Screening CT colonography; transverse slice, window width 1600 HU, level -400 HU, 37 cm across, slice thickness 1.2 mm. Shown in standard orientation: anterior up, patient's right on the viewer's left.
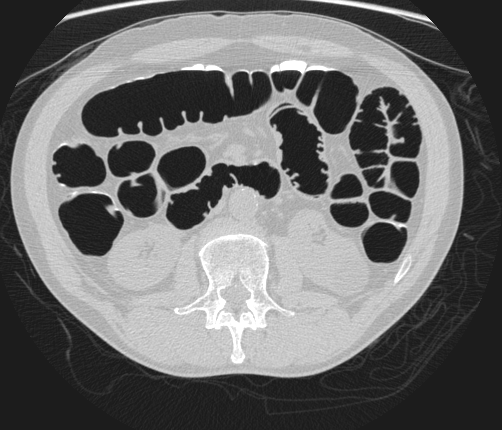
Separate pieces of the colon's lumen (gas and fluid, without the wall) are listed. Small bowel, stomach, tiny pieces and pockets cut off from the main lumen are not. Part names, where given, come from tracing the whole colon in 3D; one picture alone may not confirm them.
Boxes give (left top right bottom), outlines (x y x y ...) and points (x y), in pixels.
The fluid lies against the front wall of the bowel, so the patient is prone (face down).
The slice lies about 7 cm above the iliac crests. 5 separate pieces of colon lumen.
| Part | Side | Place | Width | Content |
| --- | --- | --- | --- | --- |
| transverse colon near the hepatic flexure | on the patient's right | (53 145 105 186) | 2.8 cm | filled with gas |
| ascending colon | on the patient's right | (59 194 123 255) | 3.4 cm | gas, with bright residue at its wall |
| transverse colon | on the patient's right | outline (194 65 220 68 233 99 232 78 238 72 247 74 251 86 253 73 265 74 270 93 250 112 224 114 216 122 203 120 202 110 197 120 190 121 183 109 183 122 169 129 159 116 161 130 153 135 143 131 141 120 136 123 138 132 127 133 118 126 117 134 112 136 96 135 83 123 83 109 96 95) | 3.4 cm | a little fluid, contrast-tagged, about 1040 HU, up to 5 mm deep, fluid at (185 65 220 71) |
| transverse colon | on the patient's left | outline (286 61 334 68 350 78 357 89 355 106 341 131 326 131 314 113 321 90 320 83 309 104 297 96 304 72 299 73 292 88 276 88 271 69) | 2.8 cm | 15% of it is fluid, contrast-tagged, about 1170 HU, up to 10 mm deep, fluid at (271 61 334 74) |
| descending colon | on the patient's left | (363 223 406 261) | 2.8 cm | gas, with bright residue at its wall |